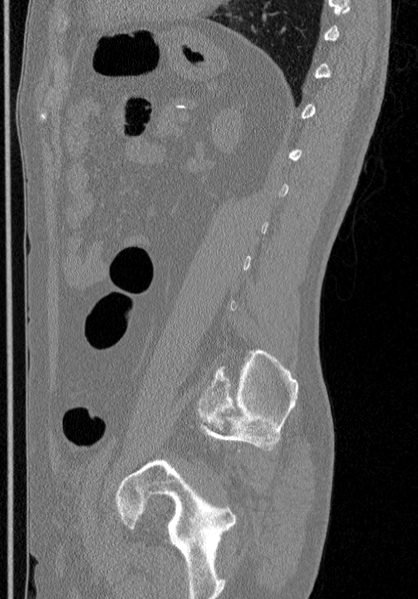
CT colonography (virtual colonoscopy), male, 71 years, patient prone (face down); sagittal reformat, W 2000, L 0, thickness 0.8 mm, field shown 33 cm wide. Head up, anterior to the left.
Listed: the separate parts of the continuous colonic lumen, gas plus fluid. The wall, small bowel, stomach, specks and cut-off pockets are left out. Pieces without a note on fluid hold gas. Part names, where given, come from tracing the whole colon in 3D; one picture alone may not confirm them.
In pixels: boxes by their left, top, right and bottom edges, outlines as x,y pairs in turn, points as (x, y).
The plane lies 4 cm left of the midline. 4 separate pieces of colon lumen.
1. Sigmoid colon: (l=63, t=408, r=104, b=444); 2.3 cm wide.
2. Sigmoid colon: (l=85, t=293, r=131, b=348); 3.0 cm wide.
3. Splenic flexure: (l=93, t=31, r=158, b=75); 3.1 cm wide.
4. Sigmoid colon: (l=110, t=247, r=152, b=292); 3.2 cm wide.